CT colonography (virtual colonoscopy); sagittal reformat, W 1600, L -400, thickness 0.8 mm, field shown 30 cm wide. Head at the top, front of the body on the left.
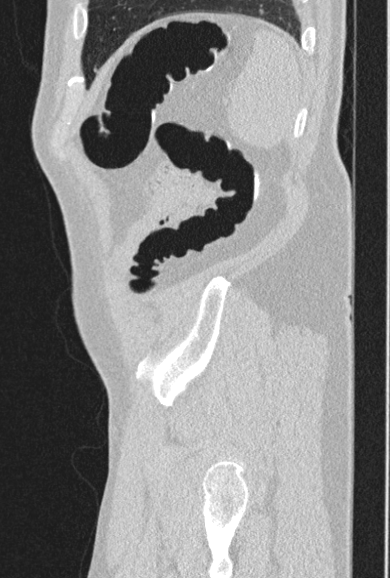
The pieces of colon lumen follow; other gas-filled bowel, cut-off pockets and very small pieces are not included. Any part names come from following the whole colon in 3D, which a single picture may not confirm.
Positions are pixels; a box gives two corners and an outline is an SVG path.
Position: supine (lying on the back), as the fluid layers on the posterior side.
The plane lies 13 cm left of the midline. Colon lumen: 2 pieces.
Splenic flexure running into the transverse colon at outline M204 20L215 24L225 37L223 47L208 49L213 62L194 73L185 66V75L180 80L165 74L168 89L150 109L154 120L150 122L145 145L135 158L119 167H103L93 162L85 152L81 127L88 118L95 117L97 132L104 133V137L111 133L102 116L109 117L112 112L105 106L120 61L130 56L137 43L153 30L166 29L172 22L198 24Z: 4.2 cm wide, under 5% fluid, tagged (470 HU), up to 3 mm deep, fluid at x1=151 y1=111 x2=154 y2=121. Descending colon at outline M166 123L199 132L206 142L212 136L223 140L229 154L237 151L257 172L258 192L243 219L233 224L230 234L205 243L200 250L188 248L180 256L172 252L161 261L154 258L150 269L157 274L149 279L153 284L138 291L131 281L140 277L131 272V267L139 265L134 257L148 236L162 229L176 231L181 222L203 217L208 209L216 211L217 199L231 198L237 193L234 189L224 190L221 177L210 180L200 169L192 171L177 166L156 137L157 129Z: 2.8 cm wide, under 5% fluid, contrast-tagged, about 620 HU, up to 5 mm deep, fluid at x1=253 y1=170 x2=258 y2=199.